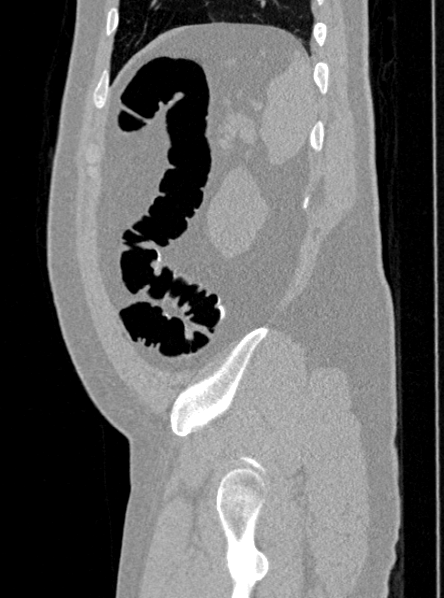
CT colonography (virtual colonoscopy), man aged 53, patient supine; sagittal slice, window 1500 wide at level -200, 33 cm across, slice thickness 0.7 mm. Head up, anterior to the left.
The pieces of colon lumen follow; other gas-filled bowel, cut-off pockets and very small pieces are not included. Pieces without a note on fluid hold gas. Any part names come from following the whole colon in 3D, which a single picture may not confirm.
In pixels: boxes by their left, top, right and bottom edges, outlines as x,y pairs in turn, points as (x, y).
The plane lies 9 cm left of the midline. The open lumen of the colon shows in 3 places.
| Part | Place | Width | Content |
| --- | --- | --- | --- |
| transverse colon near the splenic flexure | outline (122,111,141,120,145,124,137,129,122,129,119,124,119,115) | 1.2 cm | gas |
| descending colon | outline (138,302,146,302,152,308,160,308,161,315,168,321,172,317,178,318,183,325,183,337,190,345,196,331,203,334,207,342,197,347,194,352,190,350,187,353,166,355,160,351,159,341,146,345,145,337,138,336,133,340,120,312) | 2.4 cm | gas |
| descending colon running into the splenic flexure | outline (161,57,191,60,204,74,209,170,198,188,201,201,184,217,186,227,177,237,165,245,152,239,133,244,159,253,159,261,149,262,155,276,166,268,172,281,220,300,224,314,212,331,192,321,194,314,185,313,192,308,189,301,179,306,180,296,170,289,155,298,149,283,132,293,123,280,122,254,132,249,124,233,142,235,133,226,151,216,155,199,166,195,160,190,166,171,176,168,168,157,166,115,184,92,175,91,166,103,160,99,151,117,121,99,137,72) | 2.9 cm | under 5% fluid, tagged (480 HU), up to 8 mm deep, fluid at (l=214, t=302, r=224, b=318) |